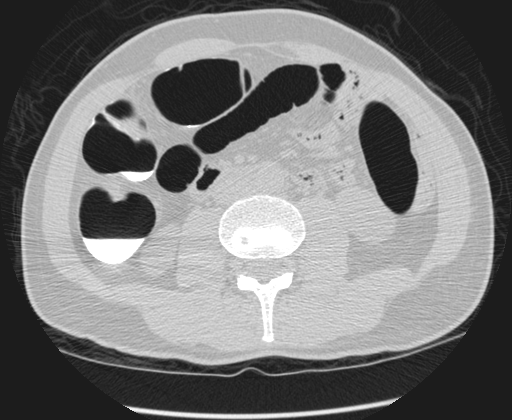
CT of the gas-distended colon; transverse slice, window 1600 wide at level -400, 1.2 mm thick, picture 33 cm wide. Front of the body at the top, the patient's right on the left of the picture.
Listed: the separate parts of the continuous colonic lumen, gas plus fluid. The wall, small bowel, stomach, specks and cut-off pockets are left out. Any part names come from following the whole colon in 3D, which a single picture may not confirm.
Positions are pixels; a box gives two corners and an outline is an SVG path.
The fluid lies against the posterior wall of the bowel, so the patient is supine (lying on the back).
The slice lies about 3 cm above the top of the iliac crests. 5 separate pieces of colon lumen.
1. Ascending colon, on the patient's right: x1=80 y1=189 x2=154 y2=263; 3.8 cm wide; about 30% fluid, tagged bright, near 1340 HU, up to 18 mm deep, fluid at x1=84 y1=236 x2=143 y2=263.
2. Transverse colon, on the patient's right: outline M99 114L109 126L126 135L135 144L143 141L154 148V162L151 173L146 178L132 180L122 174L105 175L95 170L84 158L86 134L99 123L96 119Z; 2.9 cm wide; fluid fills about 10%, contrast-tagged, about 1630 HU, up to 7 mm deep, fluid at x1=117 y1=170 x2=151 y2=180.
3. Transverse colon, on the patient's right: x1=107 y1=101 x2=130 y2=117; 0.9 cm wide; gas only.
4. Transverse colon, on the patient's right: x1=152 y1=59 x2=241 y2=124; 3.8 cm wide; no fluid.
5. Descending colon, on the patient's left: x1=360 y1=103 x2=417 y2=212; 3.1 cm wide; filled with gas.
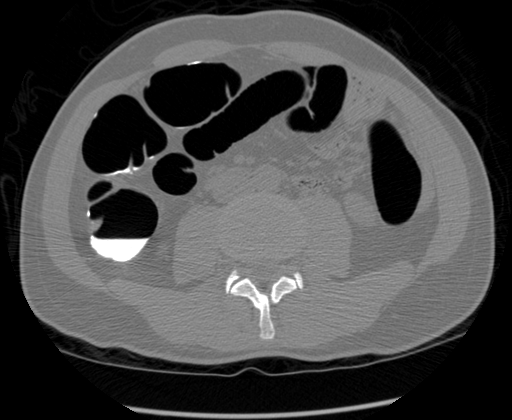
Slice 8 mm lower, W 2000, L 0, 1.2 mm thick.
The open lumen of the colon shows in 5 places.
1. Transverse colon, on the patient's right: x1=83 y1=95 x2=166 y2=176; 3.8 cm wide; 5% of it is fluid, tagged bright, near 560 HU, fluid at x1=105 y1=163 x2=139 y2=176.
2. Ascending colon, on the patient's right: x1=88 y1=182 x2=110 y2=199; 0.7 cm wide; gas-filled, no fluid.
3. Ascending colon, on the patient's right: x1=90 y1=189 x2=157 y2=261; 3.4 cm wide; 30% of it is fluid, tagged (1260 HU), up to 17 mm deep, fluid at x1=93 y1=236 x2=147 y2=261.
4. Transverse colon, on the patient's right: x1=144 y1=64 x2=240 y2=125; 3.9 cm wide; gas-filled; some tagged residue lies along the wall.
5. Descending colon, on the patient's left: x1=370 y1=121 x2=420 y2=223; 3.1 cm wide; no fluid.
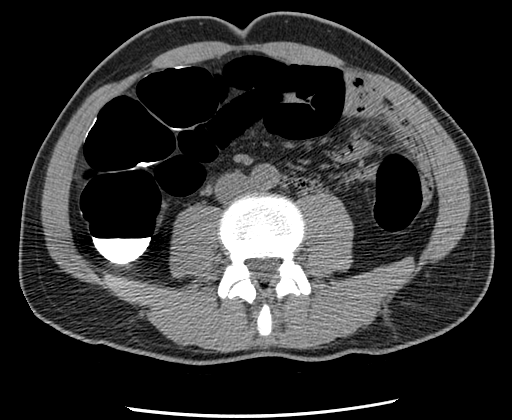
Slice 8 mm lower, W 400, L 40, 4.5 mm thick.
The open lumen of the colon shows in 4 places.
1. Ascending colon, on the patient's right: x1=81 y1=172 x2=159 y2=262; 3.4 cm wide; about 20% fluid, contrast-tagged, about 1290 HU, up to 18 mm deep, fluid at x1=94 y1=236 x2=149 y2=262.
2. Transverse colon, on the patient's right: x1=85 y1=98 x2=173 y2=168; 3.9 cm wide; gas-filled; some tagged residue lies along the wall.
3. Transverse colon, on the patient's right: x1=137 y1=68 x2=217 y2=126; 3.6 cm wide; gas only.
4. Descending colon, on the patient's left: x1=375 y1=159 x2=420 y2=229; 2.8 cm wide; filled with gas.